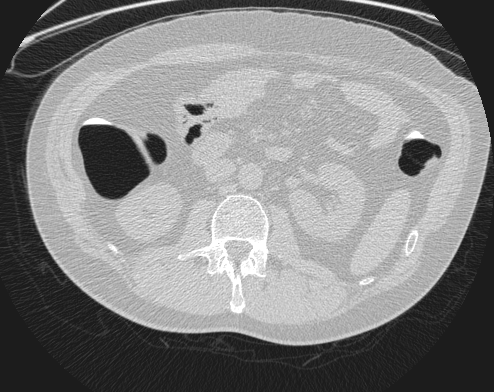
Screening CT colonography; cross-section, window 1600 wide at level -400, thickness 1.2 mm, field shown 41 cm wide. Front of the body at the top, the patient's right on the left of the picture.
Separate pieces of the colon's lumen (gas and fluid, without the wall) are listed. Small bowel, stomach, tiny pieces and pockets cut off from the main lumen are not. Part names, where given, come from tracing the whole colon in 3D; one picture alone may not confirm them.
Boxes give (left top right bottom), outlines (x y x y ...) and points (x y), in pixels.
Position: prone (lying on the front), as the fluid layers on the anterior side.
Height: about 7 cm above the top of the iliac crests. Colon lumen: 3 pieces.
| Part | Side | Place | Width | Content |
| --- | --- | --- | --- | --- |
| ascending colon near the right colic (hepatic) flexure | on the patient's right | (79 118 148 198) | 4.7 cm | about 5% fluid, contrast-tagged, about 1020 HU, up to 7 mm deep, fluid at (84 118 111 125) |
| ascending colon | on the patient's right | outline (148 134 157 136 164 144 165 156 164 159 159 163 153 160 153 157 146 146 145 142 149 138 147 135) | 1.4 cm | no fluid |
| descending colon | on the patient's left | outline (414 131 421 134 425 141 438 146 440 154 438 156 433 153 421 165 423 166 417 173 410 175 400 168 399 159 402 156 402 150 405 147 403 145 409 142 406 136) | 2.2 cm | fluid fills about 10%, tagged (630 HU), up to 9 mm deep, fluid at (406 131 423 141) |
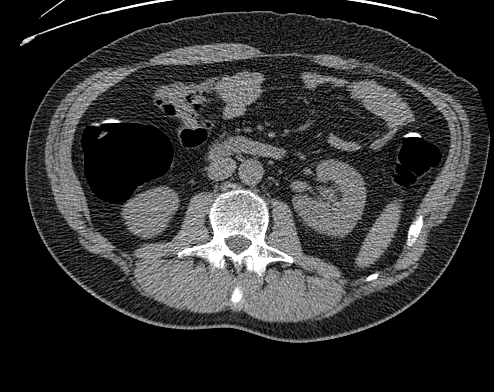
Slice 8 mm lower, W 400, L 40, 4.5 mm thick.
3 separate pieces of colon lumen.
| Part | Side | Place | Width | Content |
| --- | --- | --- | --- | --- |
| ascending colon | on the patient's right | (84 119 171 200) | 4.9 cm | a little fluid, tagged (390 HU), up to 6 mm deep, fluid at (105 119 122 125) |
| descending colon | on the patient's left | (397 168 414 181) | 0.5 cm | filled with gas |
| descending colon | on the patient's left | outline (409 133 418 134 422 142 434 147 439 153 438 161 434 165 429 163 427 167 419 173 403 162 399 156 402 148 407 144 405 141 408 140 405 139 405 136) | 2.3 cm | fluid fills about 5%, contrast-tagged, about 740 HU, up to 5 mm deep, fluid at (405 133 419 138) |
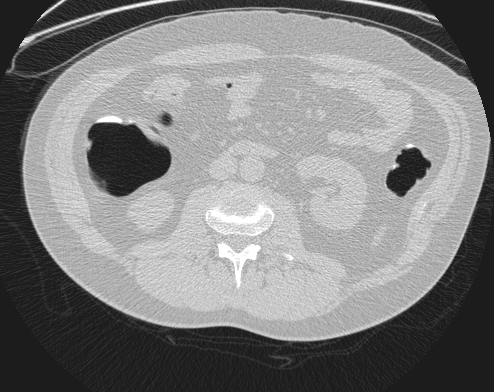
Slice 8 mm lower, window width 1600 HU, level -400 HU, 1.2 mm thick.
Colon lumen: 2 pieces.
| Part | Side | Place | Width | Content |
| --- | --- | --- | --- | --- |
| ascending colon | on the patient's right | (88 117 170 195) | 5.0 cm | under 5% fluid, contrast-tagged, about 930 HU, up to 7 mm deep, fluid at (97 117 122 124) |
| descending colon | on the patient's left | outline (414 148 419 151 421 156 428 161 430 165 425 167 423 176 417 177 405 193 400 195 388 187 387 177 391 171 400 166 396 160 397 157 402 154 402 150 407 151) | 2.1 cm | gas, with bright residue at its wall |